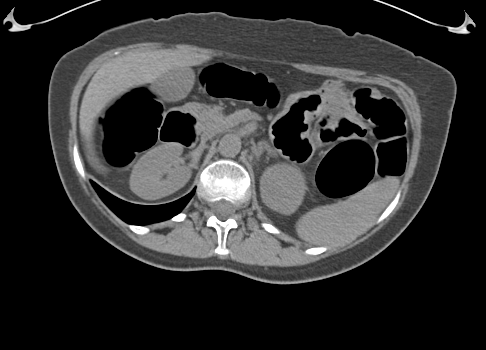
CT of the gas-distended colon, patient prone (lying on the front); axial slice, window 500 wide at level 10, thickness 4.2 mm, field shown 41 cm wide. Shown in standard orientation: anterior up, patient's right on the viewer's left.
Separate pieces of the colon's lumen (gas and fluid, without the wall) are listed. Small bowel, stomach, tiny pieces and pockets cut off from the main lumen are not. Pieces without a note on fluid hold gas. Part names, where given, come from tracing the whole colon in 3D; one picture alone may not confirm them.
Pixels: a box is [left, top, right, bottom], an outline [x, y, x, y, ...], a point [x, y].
Height: about 12 cm above the iliac crests. The open lumen of the colon shows in 3 places.
1. Loop of colon, on the patient's right: [105, 91, 161, 165]; 4.0 cm wide.
2. Loop of colon, near the midline: outline [220, 64, 253, 76, 262, 75, 275, 91, 277, 98, 274, 104, 268, 102, 267, 95, 261, 104, 257, 104, 252, 98, 217, 96, 209, 93, 208, 82, 205, 77, 202, 81, 201, 76, 205, 70]; 2.5 cm wide.
3. Loop of colon, on the patient's left: [316, 141, 373, 196]; 4.0 cm wide.